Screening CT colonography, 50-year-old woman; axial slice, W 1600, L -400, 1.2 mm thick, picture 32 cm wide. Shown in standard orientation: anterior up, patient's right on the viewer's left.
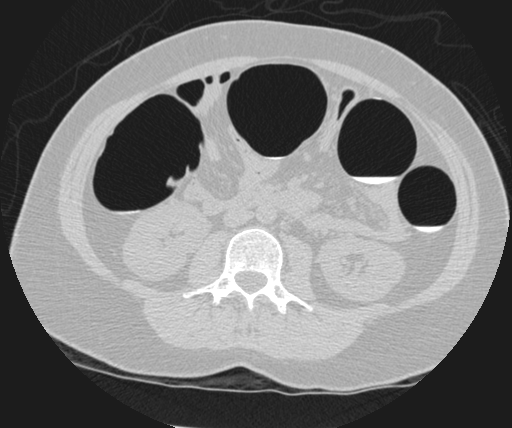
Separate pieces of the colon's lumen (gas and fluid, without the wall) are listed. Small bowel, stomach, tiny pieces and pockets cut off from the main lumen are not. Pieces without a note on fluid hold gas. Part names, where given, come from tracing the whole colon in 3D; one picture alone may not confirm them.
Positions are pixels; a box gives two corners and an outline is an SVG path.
Patient supine: fluid settles along the back wall.
Height: about 5 cm above the iliac crests. Colon lumen: 4 pieces.
1. Ascending colon near the hepatic flexure, on the patient's right: x1=94 y1=95 x2=202 y2=214; 4.8 cm wide; a little fluid, up to 3 mm deep, fluid at x1=117 y1=210 x2=135 y2=214.
2. Transverse colon near the hepatic flexure, near the midline: x1=227 y1=65 x2=326 y2=158; 5.4 cm wide.
3. Transverse colon, on the patient's left: x1=338 y1=100 x2=415 y2=183; 4.8 cm wide; 5% of it is fluid, tagged (730 HU), up to 5 mm deep, fluid at x1=352 y1=176 x2=395 y2=183.
4. Descending colon, on the patient's left: x1=398 y1=166 x2=455 y2=231; 3.5 cm wide; 5% of it is fluid, tagged (490 HU), up to 5 mm deep, fluid at x1=414 y1=224 x2=443 y2=231.